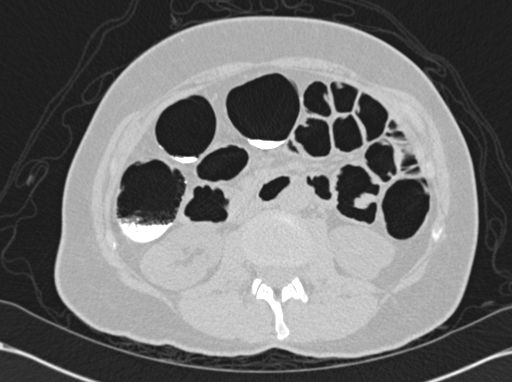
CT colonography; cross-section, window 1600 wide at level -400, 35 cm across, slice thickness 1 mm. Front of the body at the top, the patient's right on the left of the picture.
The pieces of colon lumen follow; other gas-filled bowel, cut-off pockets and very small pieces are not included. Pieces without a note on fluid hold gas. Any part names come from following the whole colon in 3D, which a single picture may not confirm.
In pixels: boxes by their left, top, right and bottom edges, outlines as x,y pairs in turn, points as (x, y).
The fluid lies against the back wall of the bowel, so the patient is supine (face up).
Height: about 6 cm above the iliac crests. Colon lumen: 4 pieces.
Ascending colon, on the patient's right, at (l=118, t=160, r=184, b=242): 3.8 cm wide, about 25% fluid, contrast-tagged, about 800 HU, up to 19 mm deep, fluid at (l=120, t=215, r=171, b=242). Transverse colon near the hepatic flexure, on the patient's right, at (l=156, t=96, r=215, b=162): 3.8 cm wide, fluid fills about 5%, contrast-tagged, about 990 HU, up to 5 mm deep, fluid at (l=173, t=155, r=196, b=162). Transverse colon, near the midline, at (l=227, t=74, r=298, b=148): 4.4 cm wide, 5% of it is fluid, tagged bright, near 2560 HU, up to 8 mm deep, fluid at (l=248, t=138, r=283, b=148). Descending colon, on the patient's left, at (l=382, t=180, r=428, b=238): 3.0 cm wide.